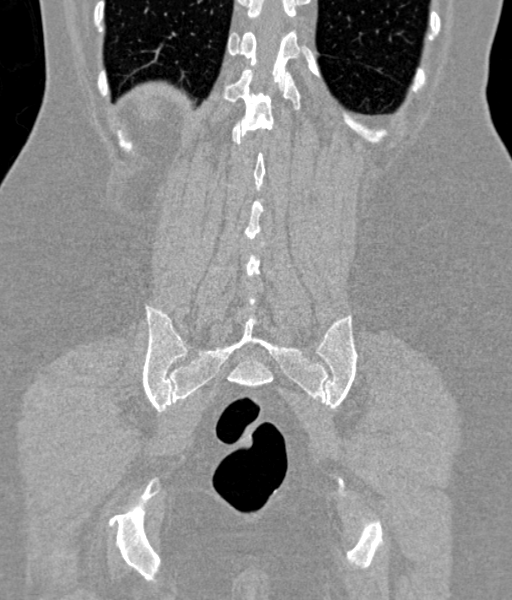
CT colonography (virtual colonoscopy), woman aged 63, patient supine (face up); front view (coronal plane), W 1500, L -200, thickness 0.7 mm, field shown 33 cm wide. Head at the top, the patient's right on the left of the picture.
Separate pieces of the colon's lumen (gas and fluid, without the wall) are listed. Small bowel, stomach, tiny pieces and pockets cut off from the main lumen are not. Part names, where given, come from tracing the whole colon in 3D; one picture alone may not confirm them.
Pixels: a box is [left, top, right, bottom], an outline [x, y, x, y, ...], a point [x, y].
The open lumen of the colon shows in 2 places.
| Part | Side | Place | Width | Content |
| --- | --- | --- | --- | --- |
| rectum near the sigmoid colon | near the midline | outline [263, 423, 270, 423, 282, 437, 286, 468, 279, 485, 262, 506, 241, 511, 216, 490, 213, 477, 228, 455, 252, 446, 253, 433] | 3.7 cm | filled with gas |
| rectosigmoid region | near the midline | outline [243, 399, 250, 400, 258, 407, 257, 415, 243, 428, 235, 441, 229, 443, 224, 442, 217, 435, 217, 425, 220, 417, 229, 405, 237, 400] | 1.7 cm | gas-filled, no fluid |